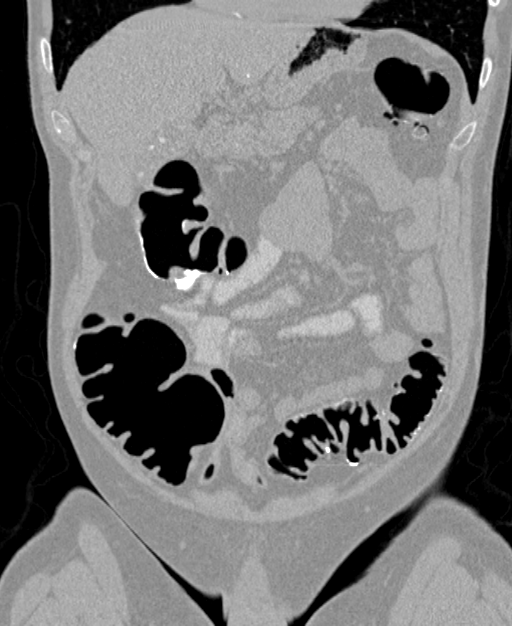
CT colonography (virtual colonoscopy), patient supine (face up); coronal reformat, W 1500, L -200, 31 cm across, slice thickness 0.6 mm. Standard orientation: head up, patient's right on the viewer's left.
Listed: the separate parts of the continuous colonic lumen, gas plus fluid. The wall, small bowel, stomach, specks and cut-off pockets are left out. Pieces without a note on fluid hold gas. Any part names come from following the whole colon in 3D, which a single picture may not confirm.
Pixels: a box is [left, top, right, bottom], an outline [x, y, x, y, ...], a point [x, y].
The open lumen of the colon shows in 8 places.
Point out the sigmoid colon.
On the patient's left, outline [309, 415, 320, 418, 332, 438, 326, 437, 319, 440, 314, 433, 311, 433, 309, 438, 301, 438, 304, 447, 316, 457, 313, 460, 307, 457, 303, 459, 306, 470, 301, 470, 298, 466, 284, 465, 291, 474, 304, 476, 304, 478, 301, 476, 295, 478, 285, 471, 277, 470, 270, 465, 269, 461, 271, 458, 280, 460, 279, 448, 275, 443, 277, 436, 282, 433, 286, 438, 291, 438, 294, 435, 294, 431, 287, 427, 287, 423, 292, 421, 296, 424, 301, 418, 304, 420], 1.6 cm wide; on the patient's left, outline [343, 401, 349, 401, 350, 403, 347, 411, 349, 415, 353, 414, 357, 406, 360, 408, 358, 420, 362, 426, 369, 425, 368, 403, 375, 411, 371, 419, 373, 421, 378, 420, 379, 450, 375, 439, 370, 437, 367, 448, 360, 450, 354, 447, 352, 449, 353, 457, 357, 459, 356, 461, 348, 458, 347, 444, 350, 432, 348, 421, 346, 419, 338, 421, 338, 428, 341, 434, 341, 440, 339, 440, 336, 429, 325, 415, 325, 411, 328, 408, 336, 410, 337, 406], 1.2 cm wide, gas, with bright residue at its wall; on the patient's left, outline [418, 352, 432, 355, 441, 365, 444, 376, 440, 372, 437, 373, 440, 386, 434, 390, 435, 397, 430, 398, 431, 404, 426, 414, 422, 416, 423, 419, 417, 421, 416, 427, 408, 435, 403, 434, 405, 445, 400, 447, 389, 422, 397, 426, 401, 420, 391, 410, 392, 398, 406, 392, 402, 382, 407, 375, 416, 380, 423, 376, 409, 361, 409, 358], 1.8 cm wide.
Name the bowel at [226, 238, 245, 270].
Transverse colon, 1.2 cm wide.
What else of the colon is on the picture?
Cecum near the ascending colon, on the patient's right, outline [144, 319, 166, 325, 185, 352, 181, 366, 170, 372, 156, 389, 167, 390, 179, 378, 197, 375, 212, 385, 223, 406, 218, 432, 211, 442, 190, 446, 184, 478, 176, 485, 159, 475, 160, 465, 144, 465, 144, 459, 156, 452, 154, 447, 145, 448, 140, 455, 129, 453, 124, 446, 131, 431, 110, 433, 108, 429, 114, 421, 108, 420, 101, 427, 87, 409, 93, 401, 103, 400, 104, 395, 87, 397, 84, 383, 111, 372, 114, 363, 105, 362, 95, 371, 81, 374, 76, 359, 81, 335, 120, 327, 120, 334, 126, 339], 3.9 cm wide.
Upper cecum or lowest ascending colon, on the patient's right, [83, 314, 102, 326], 0.6 cm wide.
Transverse colon running into the right colic (hepatic) flexure, on the patient's right, outline [174, 160, 182, 160, 193, 168, 199, 191, 191, 202, 203, 206, 207, 213, 203, 220, 185, 217, 180, 221, 183, 235, 197, 230, 187, 248, 191, 260, 198, 257, 201, 238, 211, 226, 222, 233, 216, 265, 209, 272, 170, 265, 167, 276, 160, 276, 147, 260, 141, 232, 146, 213, 140, 207, 140, 198, 146, 192, 171, 197, 184, 191, 183, 187, 158, 186, 154, 182, 161, 168], 2.5 cm wide, gas-filled; some tagged residue lies along the wall.
Splenic flexure, on the patient's left, [375, 58, 448, 113], 2.5 cm wide.